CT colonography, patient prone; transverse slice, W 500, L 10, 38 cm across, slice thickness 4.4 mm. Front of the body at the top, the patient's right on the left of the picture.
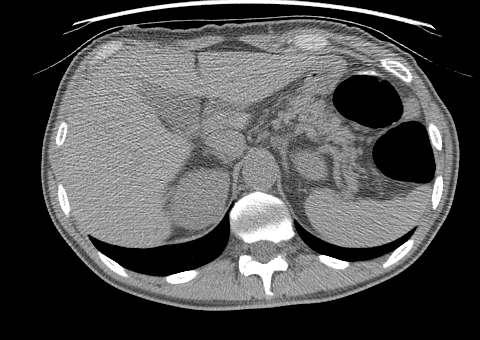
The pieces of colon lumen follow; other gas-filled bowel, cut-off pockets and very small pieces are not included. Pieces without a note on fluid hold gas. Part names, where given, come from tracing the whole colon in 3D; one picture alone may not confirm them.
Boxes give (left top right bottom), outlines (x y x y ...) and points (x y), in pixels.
Height: about 17 cm above the iliac crests. 2 separate pieces of colon lumen.
| Part | Side | Place | Width | Content |
| --- | --- | --- | --- | --- |
| transverse colon | on the patient's left | (334 72 401 126) | 3.4 cm | gas |
| descending colon near the left colic (splenic) flexure | on the patient's left | (374 123 434 178) | 3.9 cm | gas, with bright residue at its wall |
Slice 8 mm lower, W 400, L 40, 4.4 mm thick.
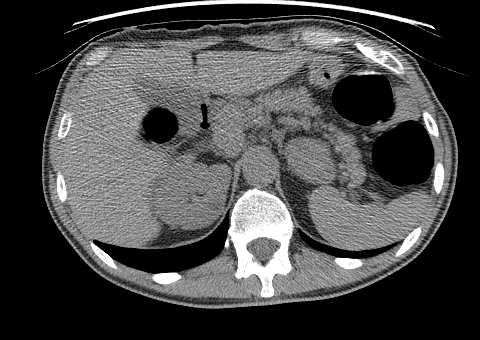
The open lumen of the colon shows in 3 places.
| Part | Side | Place | Width | Content |
| --- | --- | --- | --- | --- |
| hepatic flexure | on the patient's right | (149 112 174 137) | 1.7 cm | gas |
| transverse colon | on the patient's left | (333 71 390 123) | 3.6 cm | 5% of it is fluid, near 140 HU, up to 5 mm deep, fluid at (355 71 378 77) |
| descending colon | on the patient's left | (373 122 432 183) | 4.2 cm | gas |
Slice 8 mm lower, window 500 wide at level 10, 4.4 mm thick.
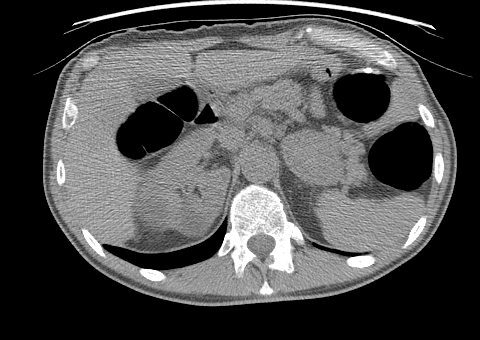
Colon lumen: 4 pieces.
| Part | Side | Place | Width | Content |
| --- | --- | --- | --- | --- |
| hepatic flexure | on the patient's right | outline (149 103 171 113 180 120 181 127 172 141 153 150 148 150 138 139 143 153 140 156 129 155 120 147 119 134 139 108) | 3.1 cm | gas |
| hepatic flexure | on the patient's right | outline (183 90 190 91 195 101 194 113 188 120 183 118 171 107 160 101 163 97 175 94 177 92 181 92) | 1.8 cm | gas |
| transverse colon | on the patient's left | (341 68 388 121) | 3.5 cm | fluid fills about 5%, tagged (200 HU), up to 6 mm deep, fluid at (351 68 377 75) |
| descending colon | on the patient's left | (369 125 431 188) | 4.4 cm | gas |